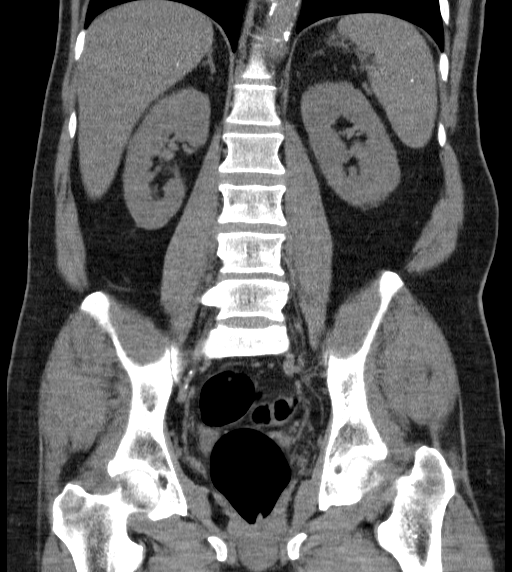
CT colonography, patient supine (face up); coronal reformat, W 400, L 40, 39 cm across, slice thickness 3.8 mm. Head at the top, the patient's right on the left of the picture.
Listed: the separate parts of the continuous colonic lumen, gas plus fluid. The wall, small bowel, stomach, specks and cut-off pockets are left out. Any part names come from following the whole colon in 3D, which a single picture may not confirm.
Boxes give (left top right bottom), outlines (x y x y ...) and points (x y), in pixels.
3 separate pieces of colon lumen.
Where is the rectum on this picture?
Near the midline, (212 431 288 519), 5.2 cm wide, filled with gas.
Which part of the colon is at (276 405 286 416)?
Sigmoid colon, 0.7 cm wide, no fluid.
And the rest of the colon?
Upper rectum or lowest sigmoid colon, (201 377 252 424), 2.9 cm wide, gas-filled, no fluid.